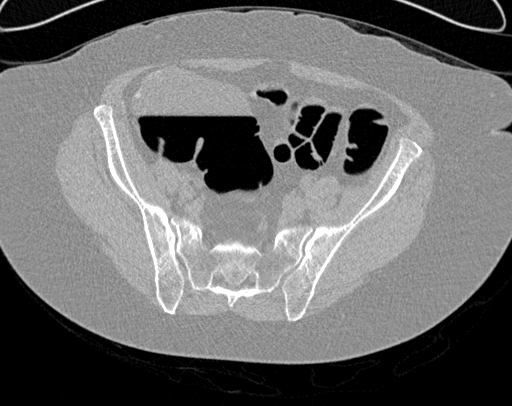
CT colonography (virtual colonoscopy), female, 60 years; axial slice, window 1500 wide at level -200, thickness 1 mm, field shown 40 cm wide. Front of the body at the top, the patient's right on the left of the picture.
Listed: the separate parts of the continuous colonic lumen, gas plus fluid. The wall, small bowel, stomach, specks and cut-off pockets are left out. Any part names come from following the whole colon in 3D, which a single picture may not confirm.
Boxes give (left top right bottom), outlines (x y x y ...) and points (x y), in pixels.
Patient prone (lying on the front): fluid settles along the anterior wall.
Level: about 7 cm below the top of the iliac crests. The open lumen of the colon shows in 2 places.
Cecum near the ascending colon, on the patient's right, at (138 88 272 192): 4.5 cm wide, 30% of it is fluid, not tagged, about 40 HU, up to 23 mm deep, fluid at (138 88 254 117). Sigmoid colon, on the patient's left, at outline (365 109 378 113 381 117 371 121 377 125 386 126 387 130 380 150 372 163 364 170 350 173 344 168 345 161 352 162 354 160 346 150 347 148 357 149 358 145 349 141 351 126 349 119 355 111): 2.2 cm wide, gas only.
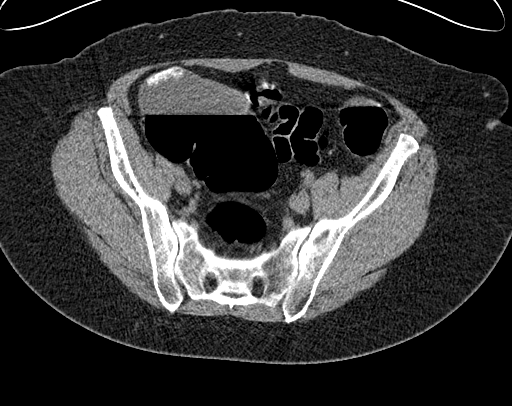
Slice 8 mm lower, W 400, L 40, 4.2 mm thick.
Colon lumen: 3 pieces.
Cecum near the ascending colon, on the patient's right, at (143 89 276 189): 5.3 cm wide, about 25% fluid, not tagged, about 40 HU, up to 23 mm deep, fluid at (143 89 254 117). Sigmoid colon near the rectum, near the midline, at (212 205 262 238): 2.5 cm wide, gas only. Sigmoid colon, on the patient's left, at (342 98 386 153): 2.8 cm wide, fluid fills about 15%, untagged (40 HU), up to 9 mm deep, fluid at (345 98 380 109).
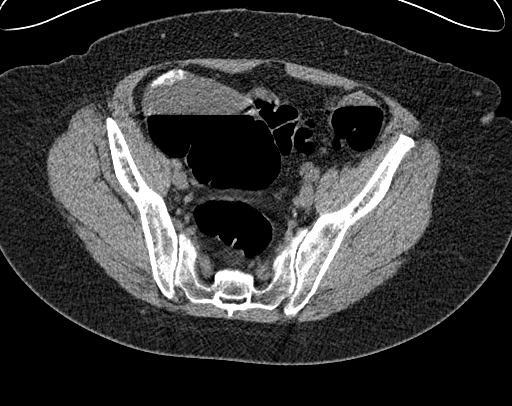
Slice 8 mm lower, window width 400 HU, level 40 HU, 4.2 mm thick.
The open lumen of the colon shows in 3 places.
Cecum near the ascending colon, on the patient's right, at (147 91 279 186): 5.4 cm wide, 25% of it is fluid, untagged (40 HU), up to 21 mm deep, fluid at (147 91 252 117). Sigmoid colon near the rectum, near the midline, at (196 203 270 252): 2.6 cm wide, gas-filled, no fluid. Sigmoid colon, on the patient's left, at (333 91 380 148): 2.6 cm wide, 30% of it is fluid, not tagged, about 40 HU, up to 14 mm deep, fluid at (339 91 378 108).